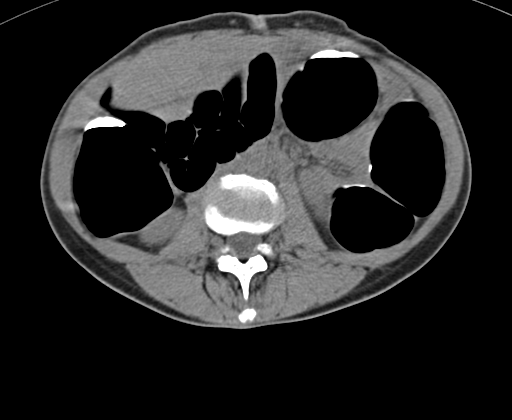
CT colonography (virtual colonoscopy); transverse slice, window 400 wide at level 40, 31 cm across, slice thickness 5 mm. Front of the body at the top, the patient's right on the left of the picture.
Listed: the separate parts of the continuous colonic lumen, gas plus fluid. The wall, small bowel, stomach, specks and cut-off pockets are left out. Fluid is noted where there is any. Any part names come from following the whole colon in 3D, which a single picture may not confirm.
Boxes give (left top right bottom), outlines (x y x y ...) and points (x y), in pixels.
Patient prone (lying on the front): fluid settles along the anterior wall.
The slice lies about 4 cm above the iliac crests. 4 separate pieces of colon lumen.
Ascending colon, on the patient's right, at (75 118 171 235): 3.6 cm wide, fluid fills about 5%, contrast-tagged, about 1300 HU, up to 8 mm deep, fluid at (87 118 123 130). Transverse colon, on the patient's left, at (285 58 376 138): 3.9 cm wide, gas-filled; some tagged residue lies along the wall. Descending colon, on the patient's left, at (333 187 412 250): 3.5 cm wide. Transverse colon, on the patient's left, at (372 104 443 214): 3.9 cm wide.